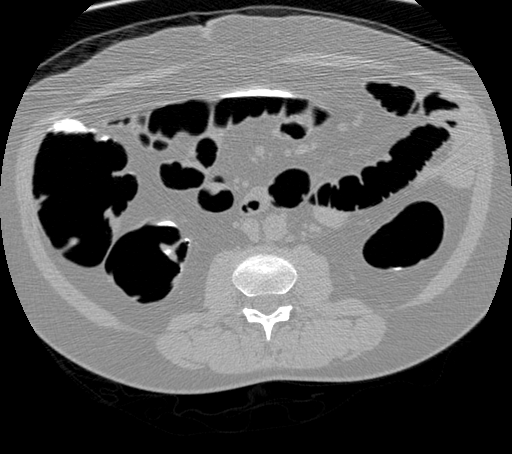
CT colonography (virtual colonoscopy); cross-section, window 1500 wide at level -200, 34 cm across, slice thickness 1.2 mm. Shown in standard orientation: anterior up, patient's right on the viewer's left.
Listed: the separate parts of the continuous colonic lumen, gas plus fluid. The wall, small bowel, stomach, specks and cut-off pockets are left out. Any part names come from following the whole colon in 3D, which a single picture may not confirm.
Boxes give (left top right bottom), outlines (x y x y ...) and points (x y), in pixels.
The fluid lies against the anterior wall of the bowel, so the patient is prone (lying on the front).
Level: about 5 cm above the iliac crests. The open lumen of the colon shows in 6 places.
1. Colonic loop, on the patient's right: (33 119 136 266); 4.7 cm wide; 5% of it is fluid, tagged bright, near 750 HU, up to 11 mm deep, fluid at (48 119 94 135) and (98 137 110 141).
2. Colonic loop, on the patient's right: (105 226 179 302); 3.6 cm wide; gas-filled; some tagged residue lies along the wall.
3. Colonic loop, on the patient's right: (149 100 208 137); 2.0 cm wide; gas-filled, no fluid.
4. Colonic loop, on the patient's right: (176 242 187 260); 0.6 cm wide; filled with gas.
5. Colonic loop, near the midline: outline (258 88 299 95 301 96 299 100 305 101 305 106 287 114 287 100 283 99 277 112 270 113 264 108 260 114 246 115 237 122 233 121 231 114 224 124 216 122 215 110 222 100 221 94); 1.8 cm wide; fluid fills about 30%, contrast-tagged, about 1010 HU, up to 8 mm deep, fluid at (220 88 301 99).
6. Colonic loop, on the patient's left: (363 202 442 267); 3.3 cm wide; gas only.